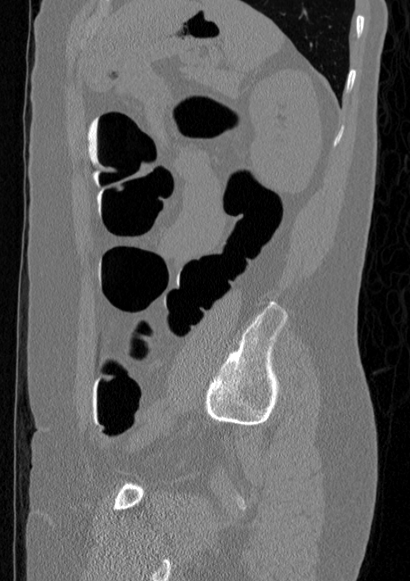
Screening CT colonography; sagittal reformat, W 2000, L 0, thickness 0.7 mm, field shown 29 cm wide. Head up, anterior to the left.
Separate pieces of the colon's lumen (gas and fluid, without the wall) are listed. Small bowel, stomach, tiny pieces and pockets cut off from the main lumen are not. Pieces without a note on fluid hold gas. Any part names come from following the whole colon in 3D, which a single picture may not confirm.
Pixels: a box is [left, top, right, bottom], an outline [x, y, x, y, ...], a point [x, y].
Patient prone (face down): fluid settles along the anterior wall.
The plane lies 7 cm left of the midline. Colon lumen: 8 pieces.
1. Transverse colon: [88, 113, 155, 185]; 3.9 cm wide; fluid fills about 15%, tagged bright, near 810 HU, up to 11 mm deep, fluid at [88, 118, 103, 185].
2. Sigmoid colon: [92, 362, 140, 434]; 3.1 cm wide; about 10% fluid, tagged bright, near 820 HU, up to 6 mm deep, fluid at [92, 381, 100, 425].
3. Transverse colon: outline [158, 167, 166, 169, 173, 185, 167, 197, 157, 197, 162, 207, 150, 228, 132, 235, 111, 232, 98, 213, 97, 196, 100, 190, 114, 189, 120, 192, 125, 188, 123, 183, 140, 179]; 3.2 cm wide; 5% of it is fluid, tagged (650 HU), up to 6 mm deep, fluid at [97, 190, 104, 215].
4. Transverse colon: [98, 247, 167, 312]; 4.3 cm wide; under 5% fluid, contrast-tagged, about 340 HU, up to 4 mm deep, fluid at [98, 260, 102, 282].
5. Sigmoid colon: [131, 339, 146, 357]; 0.8 cm wide.
6. Sigmoid colon: [137, 323, 150, 333]; 0.7 cm wide.
7. Descending colon near the sigmoid colon: outline [244, 171, 276, 194, 282, 210, 280, 221, 258, 253, 244, 258, 243, 271, 227, 280, 229, 288, 209, 308, 199, 306, 202, 316, 180, 336, 169, 324, 168, 294, 180, 288, 181, 272, 191, 260, 223, 253, 237, 222, 244, 216, 226, 212, 225, 192, 231, 176]; 3.1 cm wide; gas, with bright residue at its wall.
8. Splenic flexure running into the transverse colon: [174, 97, 236, 137]; 2.8 cm wide.